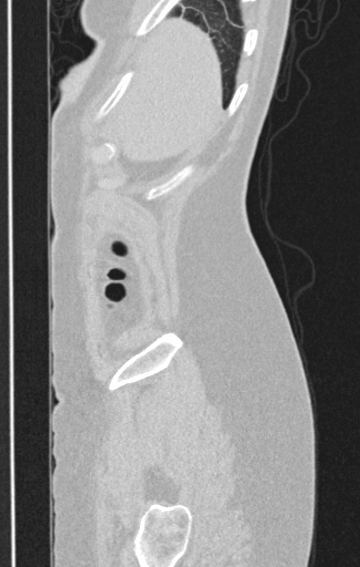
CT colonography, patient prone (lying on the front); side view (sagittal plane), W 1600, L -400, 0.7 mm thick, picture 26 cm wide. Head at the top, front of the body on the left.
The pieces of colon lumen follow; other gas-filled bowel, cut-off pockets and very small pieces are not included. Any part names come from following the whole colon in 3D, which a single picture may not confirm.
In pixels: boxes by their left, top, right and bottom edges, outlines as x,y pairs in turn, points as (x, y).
The plane lies 14 cm right of the midline. 3 separate pieces of colon lumen.
Transverse colon at (l=106, t=284, r=124, b=300): 1.2 cm wide, no fluid. Transverse colon near the hepatic flexure at (l=108, t=269, r=124, b=279): 0.7 cm wide, no fluid. Transverse colon near the hepatic flexure at (l=113, t=243, r=125, b=255): 0.7 cm wide, no fluid.